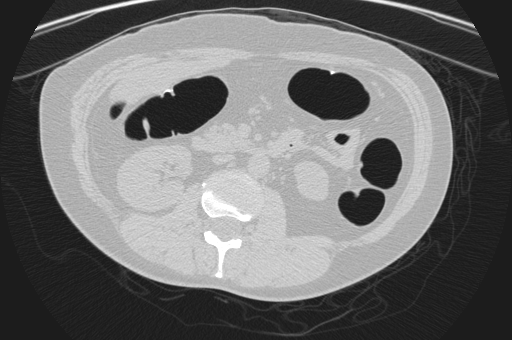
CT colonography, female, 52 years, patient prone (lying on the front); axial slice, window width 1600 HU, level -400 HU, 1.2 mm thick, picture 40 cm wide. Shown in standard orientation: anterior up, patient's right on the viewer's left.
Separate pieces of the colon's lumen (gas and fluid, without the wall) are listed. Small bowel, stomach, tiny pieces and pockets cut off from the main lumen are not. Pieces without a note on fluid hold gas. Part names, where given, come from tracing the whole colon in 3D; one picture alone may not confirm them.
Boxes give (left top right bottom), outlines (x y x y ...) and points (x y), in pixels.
Height: about 8 cm above the top of the iliac crests. The open lumen of the colon shows in 5 places.
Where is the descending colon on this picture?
On the patient's left, (339 189 384 224), 2.1 cm wide.
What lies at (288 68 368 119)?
Transverse colon, 3.5 cm wide.
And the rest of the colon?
Right colic (hepatic) flexure, on the patient's right, (111 106 120 117), 0.6 cm wide.
Transverse colon running into the right colic (hepatic) flexure, on the patient's right, outline (207 76 221 81 227 94 222 107 202 124 188 132 175 133 171 129 170 135 153 137 149 121 144 116 141 125 145 137 138 139 127 135 126 121 148 100 161 99 165 93 173 97 176 85), 3.4 cm wide.
Transverse colon, on the patient's left, (361 139 401 188), 2.9 cm wide.